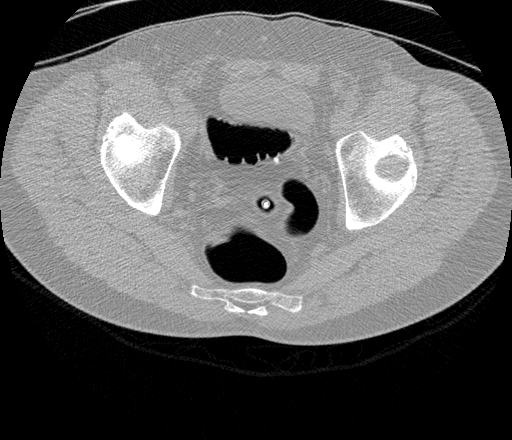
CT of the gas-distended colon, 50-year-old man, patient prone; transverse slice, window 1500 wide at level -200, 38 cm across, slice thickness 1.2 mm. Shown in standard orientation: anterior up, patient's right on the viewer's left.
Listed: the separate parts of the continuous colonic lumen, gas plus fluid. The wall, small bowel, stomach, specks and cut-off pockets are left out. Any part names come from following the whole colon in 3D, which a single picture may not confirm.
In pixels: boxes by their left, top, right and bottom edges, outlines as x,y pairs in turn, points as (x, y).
The slice lies about 12 cm below the top of the iliac crests. The open lumen of the colon shows in 3 places.
1. Rectum near the sigmoid colon, near the midline: (l=206, t=233, r=285, b=282); 3.4 cm wide; gas only.
2. Sigmoid colon, near the midline: outline (212,118,233,127,257,127,285,132,290,140,289,145,272,156,266,152,262,159,259,152,256,152,256,161,253,164,247,162,243,156,238,163,229,162,226,155,221,159,214,151,207,125,208,120); 2.3 cm wide; filled with gas.
3. Upper rectum or lowest sigmoid colon: (l=284, t=180, r=317, b=232); 1.7 cm wide; no fluid.